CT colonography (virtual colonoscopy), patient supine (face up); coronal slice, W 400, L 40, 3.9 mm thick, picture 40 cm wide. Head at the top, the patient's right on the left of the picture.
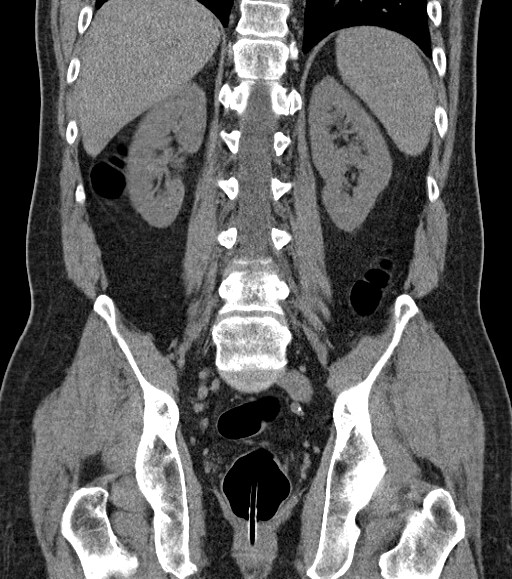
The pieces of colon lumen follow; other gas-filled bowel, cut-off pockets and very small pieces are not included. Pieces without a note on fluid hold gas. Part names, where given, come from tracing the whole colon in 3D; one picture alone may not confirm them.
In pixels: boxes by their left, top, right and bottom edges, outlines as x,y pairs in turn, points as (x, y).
Colon lumen: 6 pieces.
| Part | Side | Place | Width | Content |
| --- | --- | --- | --- | --- |
| ascending colon | on the patient's right | (l=96, t=167, r=119, b=193) | 1.6 cm | gas |
| upper rectum or lowest sigmoid colon | near the midline | outline (268,402,273,405,273,413,270,416,261,414,259,416,257,429,250,434,230,437,223,434,220,430,220,418,227,412,245,405,266,404) | 2.2 cm | gas |
| rectum | near the midline | outline (257,453,265,454,288,484,286,495,266,519,258,518,257,459,251,462,247,518,235,512,224,490,225,479,236,462) | 2.3 cm | gas |
| colonic loop | near the midline | (l=251, t=483, r=254, b=535) | 0.3 cm | gas-filled; some tagged residue lies along the wall |
| descending colon near the sigmoid colon | on the patient's left | (l=352, t=282, r=378, b=311) | 1.9 cm | gas |
| descending colon | on the patient's left | (l=368, t=272, r=384, b=284) | 0.9 cm | gas |